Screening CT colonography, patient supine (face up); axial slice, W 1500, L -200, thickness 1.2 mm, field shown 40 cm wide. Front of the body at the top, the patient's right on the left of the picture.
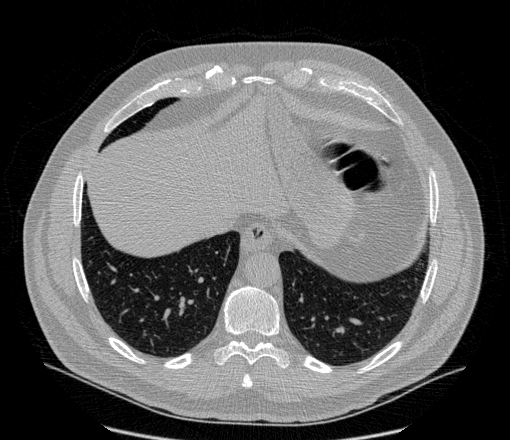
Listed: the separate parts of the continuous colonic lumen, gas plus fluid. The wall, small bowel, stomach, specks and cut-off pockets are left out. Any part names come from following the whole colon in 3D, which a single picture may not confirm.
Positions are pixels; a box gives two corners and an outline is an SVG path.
Height: about 22 cm above the top of the iliac crests. Colon lumen: 2 pieces.
| Part | Side | Place | Width | Content |
| --- | --- | --- | --- | --- |
| left colic (splenic) flexure | on the patient's left | x1=334 y1=144 x2=348 y2=154 | 0.5 cm | gas-filled, no fluid |
| left colic (splenic) flexure | on the patient's left | x1=338 y1=151 x2=378 y2=189 | 1.7 cm | filled with gas |